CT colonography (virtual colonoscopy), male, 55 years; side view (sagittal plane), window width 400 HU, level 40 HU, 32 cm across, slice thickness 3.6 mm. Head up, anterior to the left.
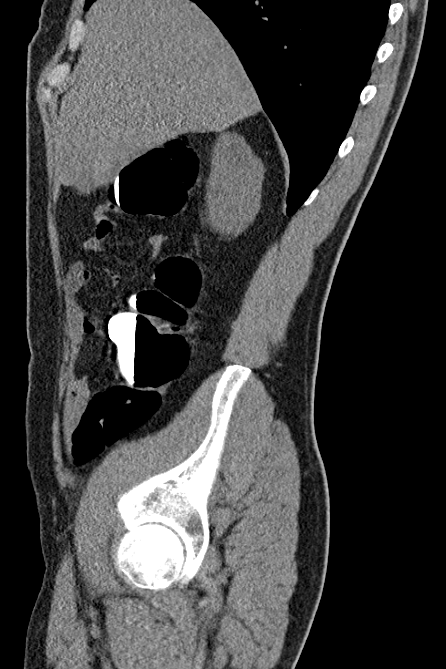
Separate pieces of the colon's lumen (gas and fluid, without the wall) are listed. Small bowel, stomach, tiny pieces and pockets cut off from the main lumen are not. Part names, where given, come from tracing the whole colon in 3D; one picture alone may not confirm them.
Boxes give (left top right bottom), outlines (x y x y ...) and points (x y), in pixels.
Patient prone (face down): fluid settles along the front wall.
The plane lies 8 cm right of the midline. Colon lumen: 4 pieces.
| Part | Place | Width | Content |
| --- | --- | --- | --- |
| cecum | (108 315 187 386) | 3.7 cm | fluid fills about 35%, tagged (920 HU), up to 22 mm deep, fluid at (108 315 138 383) |
| transverse colon running into the hepatic flexure | (120 141 196 214) | 4.0 cm | gas, with bright residue at its wall |
| cecum near the ascending colon | outline (147 292 155 292 156 294 172 302 175 306 182 310 182 318 180 320 175 320 154 314 153 312 147 312 142 310 139 305 138 308 135 309 131 305 130 299 134 296 139 297) | 1.4 cm | about 10% fluid, tagged (660 HU), up to 6 mm deep, fluid at (130 296 138 309) |
| cecum-ascending junction | (156 258 198 302) | 2.7 cm | gas only |